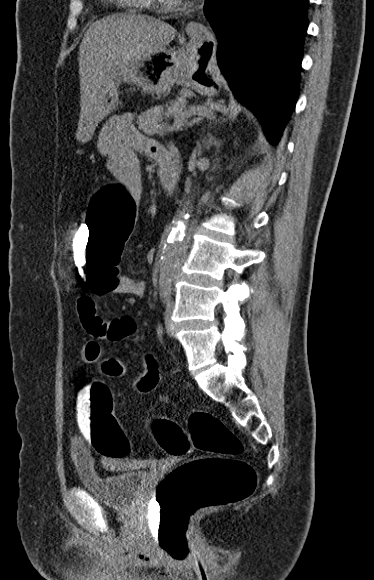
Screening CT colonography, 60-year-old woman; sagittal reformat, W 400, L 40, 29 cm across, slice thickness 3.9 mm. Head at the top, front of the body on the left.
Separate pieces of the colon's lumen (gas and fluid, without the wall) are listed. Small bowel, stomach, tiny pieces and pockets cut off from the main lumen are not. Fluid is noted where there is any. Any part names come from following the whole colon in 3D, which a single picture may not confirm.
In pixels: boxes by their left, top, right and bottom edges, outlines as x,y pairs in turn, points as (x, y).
Position: prone, as the fluid layers on the anterior side.
The plane lies 2 cm left of the midline. The open lumen of the colon shows in 5 places.
| Part | Place | Width | Content |
| --- | --- | --- | --- |
| transverse colon | outline (114,187,132,200,133,222,122,242,117,262,106,266,115,268,117,272,110,278,116,281,115,285,100,290,89,281,87,265,76,263,74,239,87,222,94,197) | 3.7 cm | 15% of it is fluid, tagged bright, near 2730 HU, up to 13 mm deep, fluid at (l=74, t=223, r=90, b=265) |
| sigmoid colon | (l=77, t=384, r=126, b=455) | 2.6 cm | fluid fills about 30%, contrast-tagged, about 240 HU, up to 12 mm deep, fluid at (l=77, t=385, r=92, b=441) |
| rectum | outline (213,459,237,461,250,467,254,487,242,498,193,508,182,528,184,554,175,556,152,532,150,502,175,470) | 3.5 cm | about 10% fluid, tagged bright, near 1420 HU, up to 12 mm deep, fluid at (l=149, t=494, r=163, b=540) |
| sigmoid colon | (l=156, t=421, r=185, b=454) | 1.9 cm | gas |
| sigmoid colon near the rectum | (l=190, t=413, r=240, b=452) | 2.5 cm | gas |